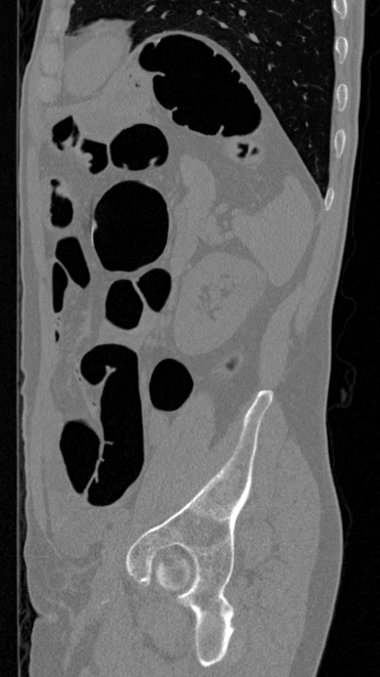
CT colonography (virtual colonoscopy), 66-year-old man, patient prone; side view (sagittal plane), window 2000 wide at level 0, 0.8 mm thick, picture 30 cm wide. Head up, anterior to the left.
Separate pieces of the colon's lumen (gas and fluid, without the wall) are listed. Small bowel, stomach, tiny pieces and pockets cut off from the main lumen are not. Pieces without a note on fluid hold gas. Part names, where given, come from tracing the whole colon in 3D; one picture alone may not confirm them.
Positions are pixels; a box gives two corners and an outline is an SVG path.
The plane lies 8 cm left of the midline. The open lumen of the colon shows in 3 places.
1. Colon: x1=94 y1=181 x2=167 y2=270; 5.5 cm wide.
2. Colon: outline M174 35L202 42L213 56L219 54L228 62L231 73H238L237 82L249 90L259 110L258 124L251 131L224 135L225 127L221 124L215 133L207 134L173 119L178 108L164 107L154 91V77L166 74L145 69L139 58L146 45L152 43L155 48L161 39Z; 5.1 cm wide.
3. Colon: x1=150 y1=358 x2=192 y2=410; 3.2 cm wide.